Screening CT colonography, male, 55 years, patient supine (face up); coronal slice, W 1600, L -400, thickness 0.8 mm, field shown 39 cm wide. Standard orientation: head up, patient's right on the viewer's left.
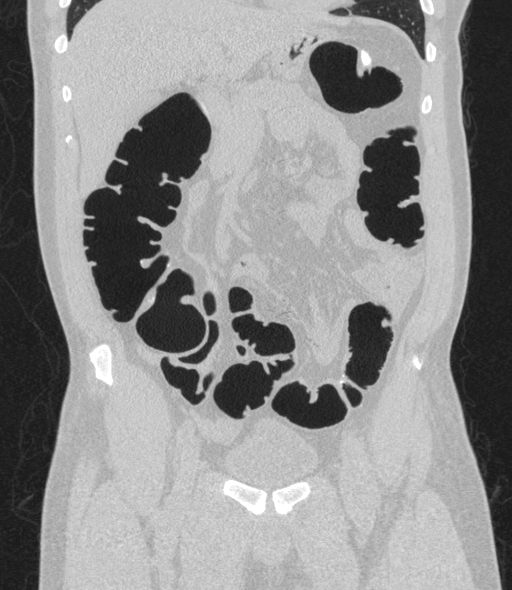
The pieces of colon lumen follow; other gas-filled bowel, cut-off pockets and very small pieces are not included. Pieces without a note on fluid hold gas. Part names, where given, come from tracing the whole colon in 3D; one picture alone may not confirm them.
In pixels: boxes by their left, top, right and bottom edges, outlines as x,y pairs in turn, points as (x, y).
10 separate pieces of colon lumen.
Stretch from the hepatic flexure to the cecum-ascending junction, on the patient's right, at outline (182,93,204,115,208,144,188,177,180,175,177,182,160,174,159,186,179,190,179,203,166,206,175,212,173,219,161,225,136,216,160,234,148,241,158,250,140,258,139,265,147,269,160,256,166,262,131,318,119,321,114,317,119,311,102,302,92,268,97,262,86,254,84,231,95,228,84,223,96,217,85,213,85,203,99,189,122,193,122,184,106,180,114,161,129,164,117,156,119,145,132,129,143,130,139,123,145,115): 5.0 cm wide. Cecum, on the patient's right, at outline (178,269,189,277,193,291,191,294,182,294,178,302,191,305,198,312,204,323,204,333,198,344,177,352,147,344,136,325,139,317,155,304,158,287): 3.8 cm wide. Sigmoid colon, near the midline, at outline (287,360,292,364,272,380,268,394,262,397,263,403,253,408,246,404,240,417,226,413,215,401,216,386,222,382,224,374,231,366,249,365,253,361,262,366,266,375,270,375,268,364,276,367,278,365,276,361): 3.1 cm wide. Sigmoid colon, near the midline, at (l=229, t=287, r=251, b=311): 1.6 cm wide. Sigmoid colon, near the midline, at outline (243,315,252,315,253,319,260,322,264,327,271,323,284,325,293,339,292,349,289,352,280,351,273,354,257,353,255,351,257,344,255,342,249,344,250,339,247,337,242,339,240,333,233,327,234,319): 2.2 cm wide. Sigmoid colon, on the patient's left, at (l=272, t=383, r=346, b=427): 2.4 cm wide. Splenic flexure running into the transverse colon, on the patient's left, at outline (334,42,354,48,358,78,365,72,370,75,376,67,384,68,399,79,399,94,384,104,367,106,357,112,346,112,329,104,311,70,310,59,319,46): 3.4 cm wide. Sigmoid colon, on the patient's left, at (l=343, t=386, r=360, b=405): 0.9 cm wide. Sigmoid colon near the descending colon, on the patient's left, at (l=346, t=303, r=391, b=386): 2.8 cm wide. Descending colon, on the patient's left, at (l=358, t=129, r=422, b=246): 3.3 cm wide.